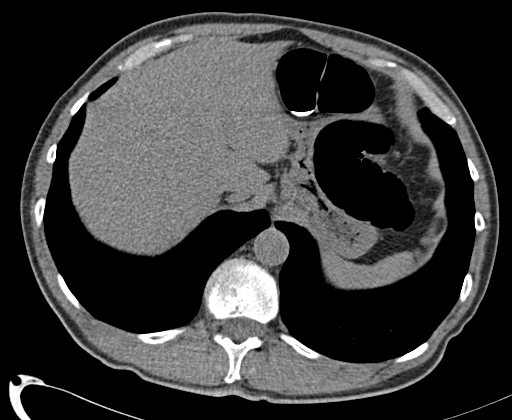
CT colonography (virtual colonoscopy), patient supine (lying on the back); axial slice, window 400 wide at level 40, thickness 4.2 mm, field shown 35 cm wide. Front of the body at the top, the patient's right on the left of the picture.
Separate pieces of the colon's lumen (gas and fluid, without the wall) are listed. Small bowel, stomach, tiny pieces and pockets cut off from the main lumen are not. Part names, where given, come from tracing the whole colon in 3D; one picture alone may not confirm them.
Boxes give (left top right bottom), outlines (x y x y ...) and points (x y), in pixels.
Level: about 14 cm above the top of the iliac crests. 3 separate pieces of colon lumen.
Transverse colon, on the patient's left, at (278 50 324 115): 2.8 cm wide, 5% of it is fluid, tagged (720 HU), up to 5 mm deep, fluid at (292 109 311 115). Splenic flexure running into the transverse colon, on the patient's left, at outline (338 123 377 127 385 133 387 142 383 149 364 144 361 149 355 148 361 155 355 159 360 164 366 160 375 165 399 185 410 212 404 225 381 226 372 218 360 218 336 204 323 189 316 173 317 140 325 129): 3.5 cm wide, filled with gas. Transverse colon, on the patient's left, at (319 55 372 111): 3.2 cm wide, gas only.